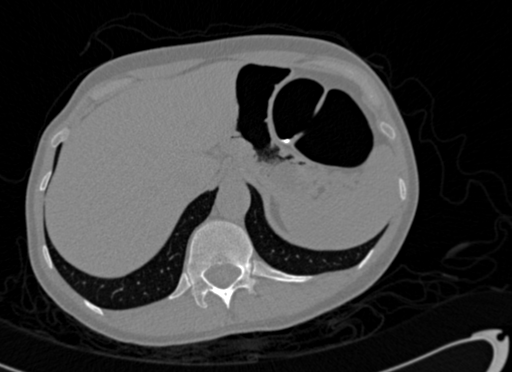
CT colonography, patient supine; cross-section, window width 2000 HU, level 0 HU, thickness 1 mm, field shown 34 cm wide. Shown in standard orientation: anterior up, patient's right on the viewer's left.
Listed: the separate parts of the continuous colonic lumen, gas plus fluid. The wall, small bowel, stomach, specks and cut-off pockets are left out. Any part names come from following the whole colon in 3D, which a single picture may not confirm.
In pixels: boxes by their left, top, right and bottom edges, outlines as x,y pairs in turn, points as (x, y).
The slice lies about 13 cm above the top of the iliac crests. Colon lumen: one piece.
1. Splenic flexure, on the patient's left: (l=273, t=79, r=372, b=166); 4.0 cm wide; under 5% fluid, tagged (600 HU), up to 5 mm deep, fluid at (l=279, t=137, r=292, b=143).
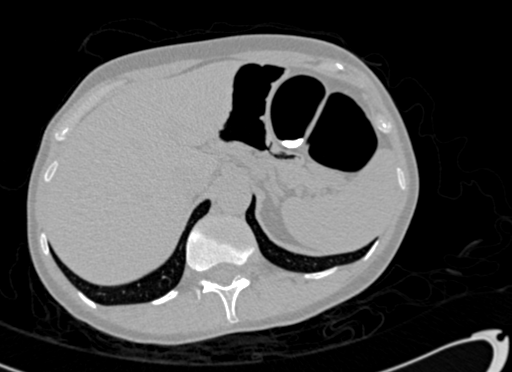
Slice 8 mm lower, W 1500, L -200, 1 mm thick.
The open lumen of the colon shows in 2 places.
1. Splenic flexure, on the patient's left: (l=271, t=75, r=324, b=147); 2.9 cm wide; about 5% fluid, tagged (1590 HU), up to 7 mm deep, fluid at (l=281, t=137, r=303, b=147).
2. Splenic flexure, on the patient's left: (l=307, t=93, r=376, b=171); 4.0 cm wide; filled with gas.
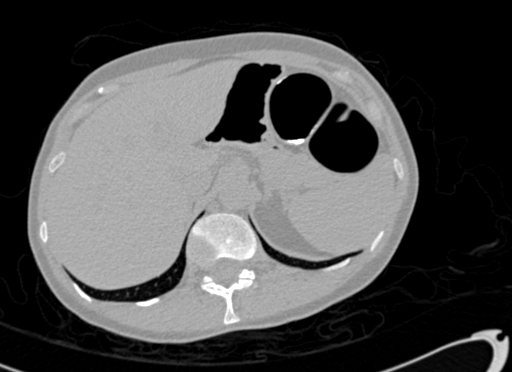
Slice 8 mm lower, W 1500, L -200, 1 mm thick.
2 separate pieces of colon lumen.
1. Transverse colon near the splenic flexure, on the patient's left: (l=270, t=74, r=330, b=144); 3.4 cm wide; a little fluid, tagged bright, near 910 HU, up to 5 mm deep, fluid at (l=284, t=138, r=304, b=144).
2. Descending colon running into the splenic flexure, on the patient's left: (l=309, t=104, r=377, b=171); 3.3 cm wide; no fluid.